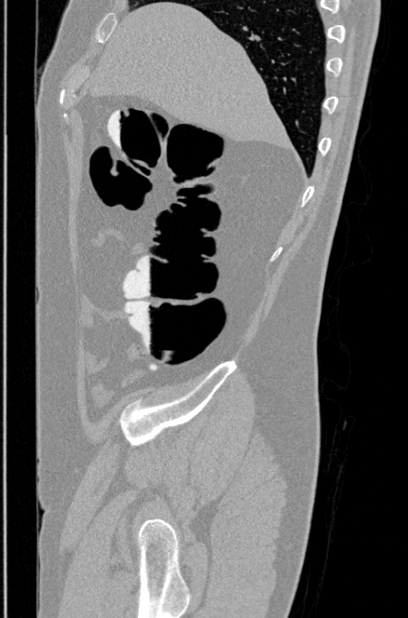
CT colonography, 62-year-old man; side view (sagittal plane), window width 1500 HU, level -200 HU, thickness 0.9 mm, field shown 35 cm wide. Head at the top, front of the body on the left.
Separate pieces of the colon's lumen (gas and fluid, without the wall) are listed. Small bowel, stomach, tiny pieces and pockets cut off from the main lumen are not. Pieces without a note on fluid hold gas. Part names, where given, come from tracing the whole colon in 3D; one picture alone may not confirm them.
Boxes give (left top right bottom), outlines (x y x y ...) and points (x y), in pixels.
Position: prone, as the fluid layers on the front side.
The plane lies 12 cm right of the midline. 7 separate pieces of colon lumen.
1. Colon: outline (101 147 108 149 111 159 111 167 108 171 112 176 116 177 119 174 117 163 121 161 151 184 150 189 143 195 139 207 131 209 121 203 111 206 106 204 98 194 90 174 90 160 95 151); 2.9 cm wide.
2. Colon: outline (129 109 145 114 155 131 159 155 152 167 142 159 129 157 122 146 116 144 109 132 108 123 111 116 120 111 125 117 128 117); 3.2 cm wide; fluid fills about 15%, contrast-tagged, about 440 HU, up to 12 mm deep, fluid at (108 112 121 144).
3. Colon: outline (198 185 209 187 209 191 196 196 215 203 220 213 214 229 199 229 203 237 211 237 214 242 212 255 199 255 203 262 215 266 214 288 209 292 197 291 196 297 189 299 153 294 127 297 123 288 126 276 137 269 142 258 169 262 153 253 155 246 161 244 154 240 161 234 156 229 157 219 165 210 172 213 172 204 186 207 178 199 187 196 177 194 179 190); 3.7 cm wide; fluid fills about 15%, tagged (430 HU), up to 25 mm deep, fluid at (123 257 151 297).
4. Colon: outline (211 298 222 304 225 315 222 328 201 352 178 363 168 362 174 354 171 349 163 349 159 358 153 355 153 350 146 348 142 334 130 325 125 310 127 304 149 304 158 309 163 303 191 306); 4.2 cm wide; 20% of it is fluid, contrast-tagged, about 410 HU, up to 24 mm deep, fluid at (125 304 152 350).
5. Colon: (130 160 149 174); 0.4 cm wide.
6. Colon: (152 114 167 136); 0.9 cm wide.
7. Colon: (167 124 222 181); 3.9 cm wide.